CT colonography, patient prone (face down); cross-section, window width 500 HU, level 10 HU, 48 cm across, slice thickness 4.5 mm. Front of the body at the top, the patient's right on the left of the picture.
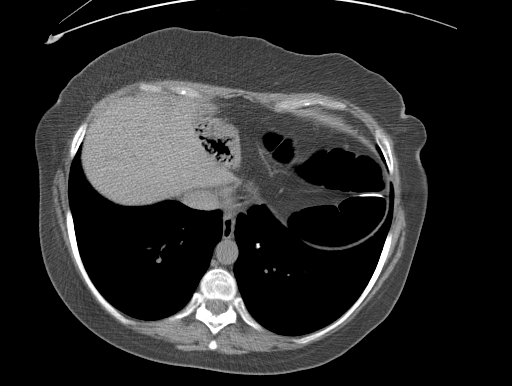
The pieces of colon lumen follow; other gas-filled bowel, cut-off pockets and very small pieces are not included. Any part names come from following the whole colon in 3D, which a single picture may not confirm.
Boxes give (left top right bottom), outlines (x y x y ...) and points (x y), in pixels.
Height: about 24 cm above the iliac crests. The open lumen of the colon shows in 4 places.
1. Colon, on the patient's left: (268 137 279 148); 0.8 cm wide; gas-filled, no fluid.
2. Colon, on the patient's left: (276 144 285 153); 0.5 cm wide; gas only.
3. Colon, on the patient's left: (291 197 383 244); 3.5 cm wide; gas-filled; some tagged residue lies along the wall.
4. Colon, on the patient's left: (303 150 381 190); 3.3 cm wide; filled with gas.
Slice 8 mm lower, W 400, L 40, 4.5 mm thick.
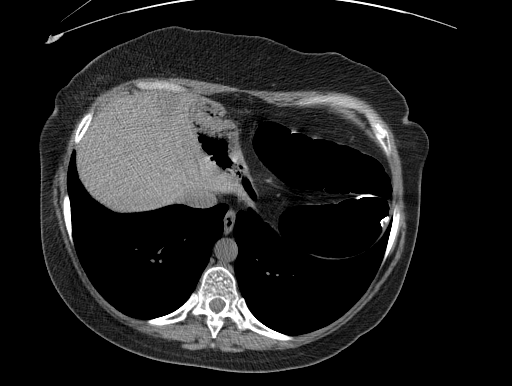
The open lumen of the colon shows in 2 places.
1. Colon, on the patient's left: outline (266 124 280 126 289 132 288 136 297 134 309 143 328 142 375 160 389 181 389 194 334 192 324 185 314 188 285 179 256 149 257 132); 4.2 cm wide; gas only.
2. Colon, on the patient's left: (280 198 387 255); 4.7 cm wide; gas, with bright residue at its wall.
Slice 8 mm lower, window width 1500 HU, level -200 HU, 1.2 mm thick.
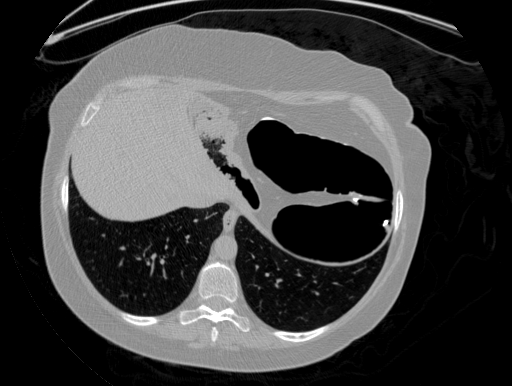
Colon lumen: one piece.
1. Colon, on the patient's left: outline (263 117 274 118 294 134 352 147 381 166 391 185 391 210 390 218 381 223 385 234 374 248 353 259 329 261 297 254 279 242 272 226 278 213 288 206 303 205 309 200 316 201 318 207 347 201 357 206 359 200 379 203 386 199 355 190 329 192 326 186 300 192 284 189 254 164 251 155 247 137); 5.4 cm wide; gas-filled; some tagged residue lies along the wall.